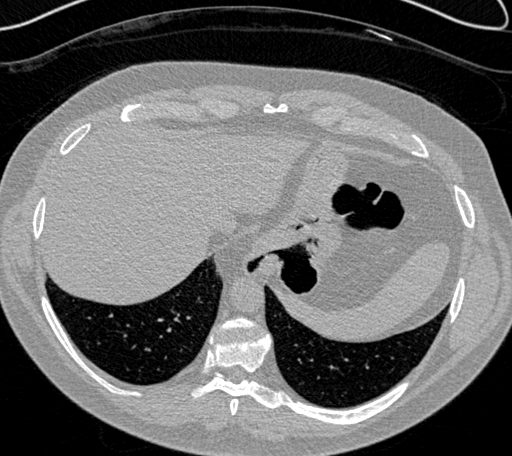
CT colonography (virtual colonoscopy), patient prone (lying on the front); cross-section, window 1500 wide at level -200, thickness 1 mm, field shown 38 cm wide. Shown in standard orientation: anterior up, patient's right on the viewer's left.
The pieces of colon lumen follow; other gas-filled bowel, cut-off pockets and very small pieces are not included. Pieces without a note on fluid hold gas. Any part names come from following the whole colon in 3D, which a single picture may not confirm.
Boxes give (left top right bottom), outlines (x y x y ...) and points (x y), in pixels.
Height: about 21 cm above the iliac crests. Colon lumen: one piece.
1. Splenic flexure, on the patient's left: (333 183 403 228); 2.1 cm wide.